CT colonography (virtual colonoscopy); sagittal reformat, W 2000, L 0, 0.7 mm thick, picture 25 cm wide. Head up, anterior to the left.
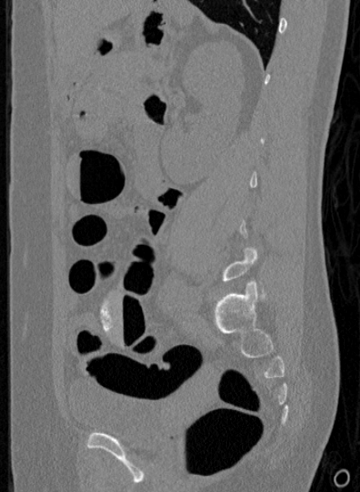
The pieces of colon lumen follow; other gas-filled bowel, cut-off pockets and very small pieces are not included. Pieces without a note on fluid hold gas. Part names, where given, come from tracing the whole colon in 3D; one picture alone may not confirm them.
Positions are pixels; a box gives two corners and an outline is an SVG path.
Patient prone: fluid settles along the front wall.
The plane lies 4 cm left of the midline. 6 separate pieces of colon lumen.
| Part | Place | Width | Content |
| --- | --- | --- | --- |
| transverse colon | x1=65 y1=150 x2=124 y2=203 | 3.5 cm | 25% of it is fluid, untagged (30 HU), up to 13 mm deep, fluid at x1=65 y1=151 x2=82 y2=201 |
| sigmoid colon | outline M180 345L192 346L199 352V366L173 391L155 399L117 392L98 382L95 375H84L77 370L84 360L89 364L107 354H118L143 364L147 369L155 364L158 370L167 371L171 364L163 356Z | 2.5 cm | under 5% fluid, untagged (90 HU), up to 9 mm deep, fluid at x1=77 y1=360 x2=89 y2=375 |
| sigmoid colon | outline M138 245H146L152 251L153 259L149 262L152 270L150 284L144 293L131 289L123 292L125 296L134 298L140 306L144 329L130 344L117 345L110 342L102 330L100 308L104 297L124 279L132 264L143 261L134 253Z | 3.0 cm | fluid fills about 40%, about 180 HU, up to 19 mm deep, fluid at x1=100 y1=280 x2=126 y2=345 |
| sigmoid colon | x1=134 y1=337 x2=154 y2=352 | 0.8 cm | gas |
| rectum | x1=175 y1=409 x2=262 y2=474 | 3.9 cm | fluid fills about 5%, untagged (20 HU), up to 9 mm deep, fluid at x1=175 y1=450 x2=187 y2=470 |
| rectum | outline M230 370L238 372L246 380L250 389L257 396L258 407L256 410L237 406L236 404L225 401L221 398L219 393L220 383L223 375Z | 2.0 cm | gas |